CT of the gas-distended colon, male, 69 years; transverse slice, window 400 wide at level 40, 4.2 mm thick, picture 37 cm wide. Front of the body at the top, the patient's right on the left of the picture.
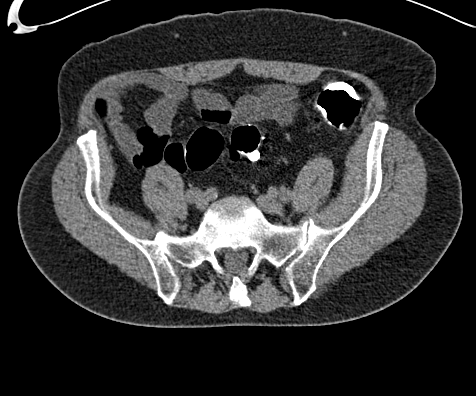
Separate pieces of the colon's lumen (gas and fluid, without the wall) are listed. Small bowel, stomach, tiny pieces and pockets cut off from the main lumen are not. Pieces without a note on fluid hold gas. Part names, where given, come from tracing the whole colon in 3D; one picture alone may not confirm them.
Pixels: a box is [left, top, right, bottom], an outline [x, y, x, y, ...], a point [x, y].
The fluid lies against the anterior wall of the bowel, so the patient is prone (face down).
Height: about 5 cm below the top of the iliac crests. 3 separate pieces of colon lumen.
1. Loop of colon, on the patient's right: [187, 128, 222, 169]; 2.4 cm wide.
2. Loop of colon, near the midline: [232, 127, 258, 150]; 1.8 cm wide; gas-filled; some tagged residue lies along the wall.
3. Loop of colon, on the patient's left: [319, 82, 358, 124]; 2.7 cm wide; about 25% fluid, tagged (1940 HU), fluid at [326, 82, 357, 100].